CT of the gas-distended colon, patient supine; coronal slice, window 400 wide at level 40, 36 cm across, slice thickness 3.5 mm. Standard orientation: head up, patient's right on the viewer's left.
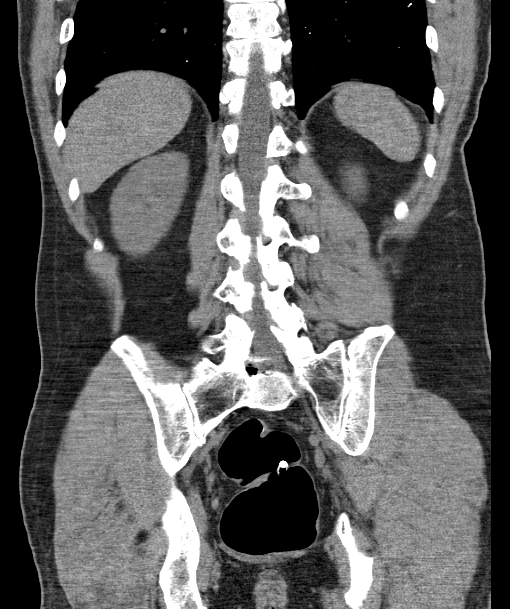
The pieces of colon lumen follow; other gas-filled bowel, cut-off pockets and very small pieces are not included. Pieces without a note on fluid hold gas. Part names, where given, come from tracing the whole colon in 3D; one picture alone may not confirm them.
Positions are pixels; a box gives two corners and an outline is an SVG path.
The open lumen of the colon shows in 2 places.
1. Rectosigmoid region, near the midline: outline M248 421L259 423L261 428L257 437L261 441L272 433L289 437L297 449V459H279L273 468L250 480L243 476L228 475L222 468L220 452L231 434Z; 3.0 cm wide; gas, with bright residue at its wall.
2. Rectum, near the midline: x1=221 y1=468 x2=316 y2=553; 4.4 cm wide.